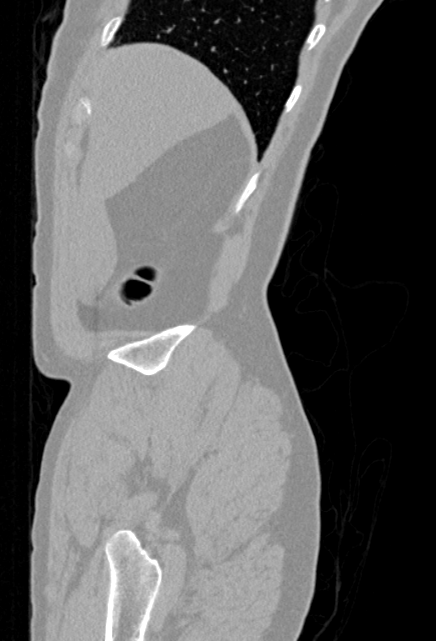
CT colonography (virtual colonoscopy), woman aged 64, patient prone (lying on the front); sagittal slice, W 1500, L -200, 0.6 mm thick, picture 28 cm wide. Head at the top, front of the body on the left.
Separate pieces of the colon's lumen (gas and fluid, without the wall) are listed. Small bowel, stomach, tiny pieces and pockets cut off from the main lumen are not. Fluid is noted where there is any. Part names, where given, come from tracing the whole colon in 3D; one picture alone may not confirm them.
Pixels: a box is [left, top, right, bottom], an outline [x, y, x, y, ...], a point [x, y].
The plane lies 11 cm right of the midline. 2 separate pieces of colon lumen.
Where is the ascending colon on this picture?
Ascending colon near the cecum, [124, 280, 149, 299], 1.2 cm wide; [137, 269, 152, 279], 0.6 cm wide.